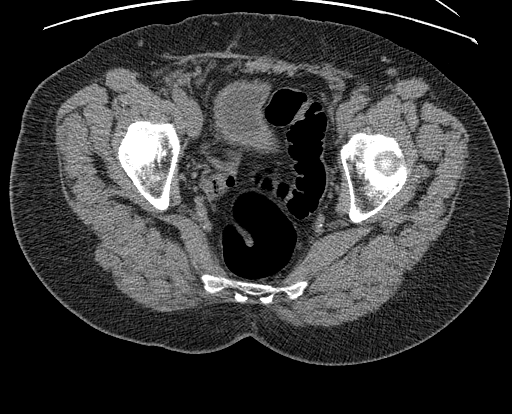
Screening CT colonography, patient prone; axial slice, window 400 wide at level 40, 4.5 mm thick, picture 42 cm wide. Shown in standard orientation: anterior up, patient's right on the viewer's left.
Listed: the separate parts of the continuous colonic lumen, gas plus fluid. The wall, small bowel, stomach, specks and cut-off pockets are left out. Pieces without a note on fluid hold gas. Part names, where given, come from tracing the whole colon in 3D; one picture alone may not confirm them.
Positions are pixels; a box gives two corners and an outline is an SVG path.
The slice lies about 13 cm below the iliac crests. Colon lumen: 3 pieces.
1. Rectum near the sigmoid colon, near the midline: outline M248 195L270 204L294 233L292 248L283 264L268 274L253 277L232 270L224 255L225 238L229 233L248 249L256 245V237L237 211L240 201Z; 3.1 cm wide.
2. Sigmoid colon, near the midline: outline M282 91L303 94L305 97L300 101L298 107L286 123L276 124L269 120L266 111L275 95Z; 2.1 cm wide.
3. Sigmoid colon, on the patient's left: outline M315 103L319 108L311 115L323 114L325 117L324 129L320 132L322 137L318 140L320 151L317 155L324 181L315 207L312 210L308 209L306 214L300 217L288 204L295 197L294 191L302 196L305 194L306 191L297 186V179H303L305 174L296 168L300 160L291 154V148L295 144L288 138V133L296 123L307 118L306 114Z; 2.2 cm wide.